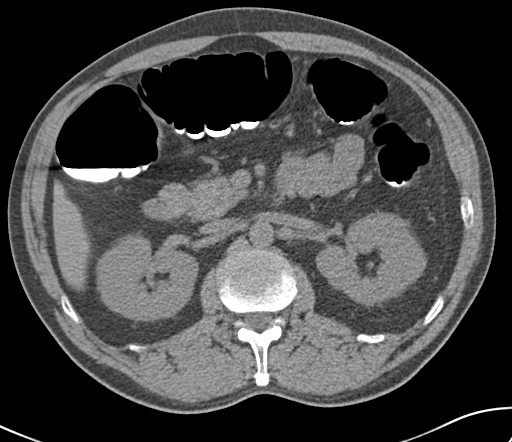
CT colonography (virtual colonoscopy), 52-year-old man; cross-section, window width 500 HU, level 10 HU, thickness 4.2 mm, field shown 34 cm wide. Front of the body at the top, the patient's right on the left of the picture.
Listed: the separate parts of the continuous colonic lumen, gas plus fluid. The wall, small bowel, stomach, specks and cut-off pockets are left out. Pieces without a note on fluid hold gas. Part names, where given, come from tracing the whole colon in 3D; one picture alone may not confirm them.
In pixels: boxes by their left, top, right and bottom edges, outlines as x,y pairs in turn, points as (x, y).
Position: supine (lying on the back), as the fluid layers on the back side.
Level: about 10 cm above the iliac crests. Colon lumen: 5 pieces.
1. Ascending colon near the hepatic flexure, on the patient's right: (l=57, t=86, r=156, b=180); 5.1 cm wide; fluid fills about 10%, tagged (1020 HU), up to 13 mm deep, fluid at (l=64, t=162, r=147, b=180).
2. Transverse colon running into the hepatic flexure, on the patient's right: (l=143, t=53, r=290, b=137); 5.1 cm wide; 5% of it is fluid, tagged bright, near 980 HU, fluid at (l=188, t=120, r=259, b=137).
3. Transverse colon, on the patient's left: (l=314, t=60, r=370, b=120); 3.4 cm wide.
4. Descending colon, on the patient's left: (l=375, t=125, r=397, b=143); 0.8 cm wide.
5. Descending colon, on the patient's left: outline (401,138,410,142,413,146,423,145,427,150,427,157,424,161,418,161,414,169,407,172,401,178,400,182,398,182,395,179,388,179,383,174,380,154,384,149); 2.1 cm wide.